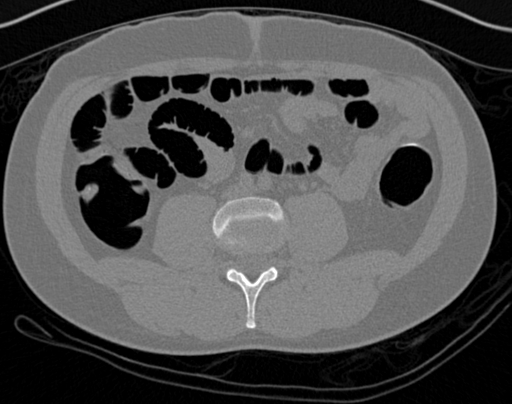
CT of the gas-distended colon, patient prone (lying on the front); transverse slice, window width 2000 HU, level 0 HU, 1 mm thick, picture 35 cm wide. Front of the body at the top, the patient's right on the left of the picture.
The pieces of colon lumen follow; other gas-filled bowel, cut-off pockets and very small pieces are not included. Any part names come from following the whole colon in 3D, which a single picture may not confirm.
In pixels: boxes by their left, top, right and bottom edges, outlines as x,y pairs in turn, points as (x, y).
Height: about 3 cm above the iliac crests. The open lumen of the colon shows in 2 places.
Ascending colon, on the patient's right, at outline (105,156,111,158,109,163,117,174,129,182,139,182,130,185,135,193,148,193,144,214,126,225,139,228,139,238,125,248,98,237,81,210,80,199,88,204,98,193,99,185,92,181,78,190,77,172,81,166,93,164): 3.0 cm wide, gas-filled, no fluid. Descending colon, on the patient's left, at (l=380, t=147, r=431, b=205): 3.1 cm wide, gas, with bright residue at its wall.
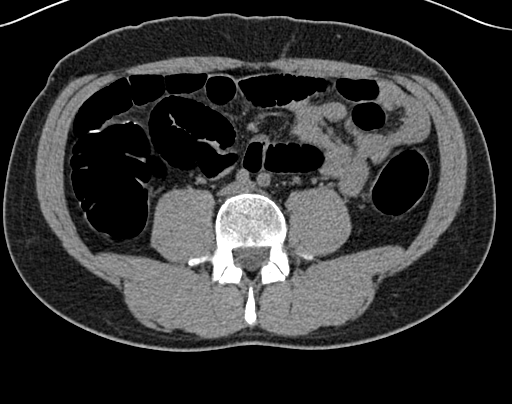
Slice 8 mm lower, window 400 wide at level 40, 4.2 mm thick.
Colon lumen: 2 pieces.
Ascending colon near the cecum, on the patient's right, at (l=72, t=123, r=148, b=235): 3.3 cm wide, no fluid. Descending colon, on the patient's left, at (l=374, t=153, r=426, b=213): 3.0 cm wide, no fluid.
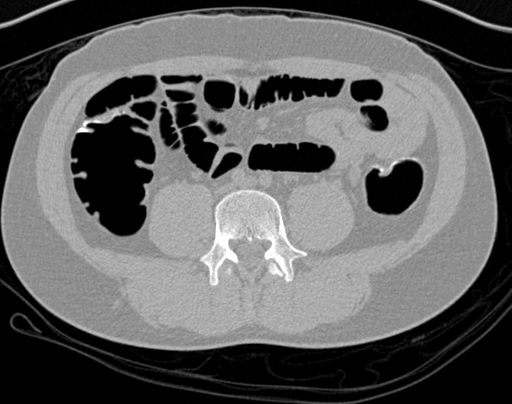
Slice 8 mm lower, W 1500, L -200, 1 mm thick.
3 separate pieces of colon lumen.
Ascending colon near the cecum, on the patient's right, at (l=72, t=115, r=154, b=234): 3.9 cm wide, gas-filled; some tagged residue lies along the wall. Cecum, on the patient's right, at (l=131, t=102, r=155, b=119): 1.0 cm wide, no fluid. Descending colon, on the patient's left, at (l=366, t=161, r=421, b=213): 2.6 cm wide, gas-filled; some tagged residue lies along the wall.